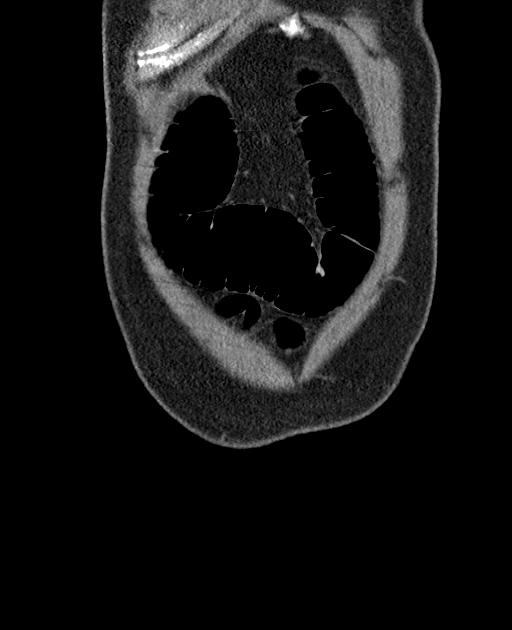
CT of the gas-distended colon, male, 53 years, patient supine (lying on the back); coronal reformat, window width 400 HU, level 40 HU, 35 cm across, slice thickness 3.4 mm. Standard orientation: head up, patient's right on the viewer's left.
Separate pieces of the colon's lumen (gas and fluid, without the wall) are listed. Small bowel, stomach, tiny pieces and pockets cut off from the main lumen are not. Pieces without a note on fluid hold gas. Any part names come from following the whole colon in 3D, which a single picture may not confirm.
Boxes give (left top right bottom), outlines (x y x y ...) and points (x y), in pixels.
3 separate pieces of colon lumen.
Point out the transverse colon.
Across the midline, outline (204 99 218 101 226 111 215 119 232 124 224 130 234 136 229 145 237 149 236 162 233 172 222 173 232 178 221 201 175 216 187 223 194 215 211 214 210 232 217 212 229 206 282 211 309 236 316 257 313 275 321 280 327 276 322 260 329 232 369 252 359 279 323 312 279 307 281 294 266 299 267 290 258 294 257 283 252 289 250 282 245 290 229 288 226 275 220 287 205 285 201 277 193 281 186 265 173 266 156 241 151 209 155 177 163 168 159 159 170 154 164 146 173 126 181 124 178 119), 5.0 cm wide; on the patient's left, (299 85 340 113), 1.7 cm wide; on the patient's left, (304 109 377 248), 3.2 cm wide.